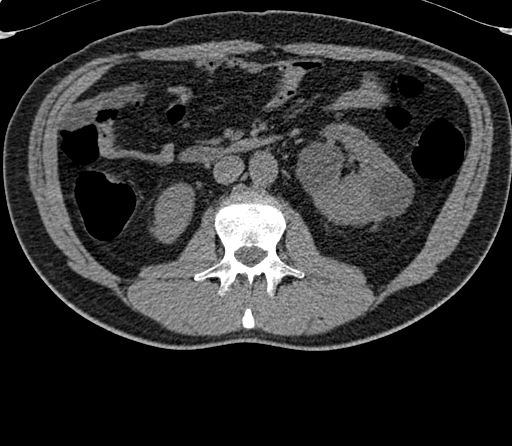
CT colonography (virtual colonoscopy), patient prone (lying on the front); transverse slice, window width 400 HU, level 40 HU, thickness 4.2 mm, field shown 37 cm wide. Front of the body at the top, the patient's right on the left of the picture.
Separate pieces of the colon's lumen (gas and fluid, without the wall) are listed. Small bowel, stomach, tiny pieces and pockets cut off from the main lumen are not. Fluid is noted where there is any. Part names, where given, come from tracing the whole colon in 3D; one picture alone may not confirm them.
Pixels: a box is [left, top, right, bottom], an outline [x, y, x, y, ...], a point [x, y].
Level: about 8 cm above the top of the iliac crests. The open lumen of the colon shows in 4 places.
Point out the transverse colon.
On the patient's left, [389, 109, 405, 122], 0.8 cm wide; on the patient's left, [401, 81, 415, 89], 0.6 cm wide.
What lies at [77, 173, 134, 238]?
Ascending colon, 2.7 cm wide.
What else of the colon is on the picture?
Descending colon, on the patient's left, [413, 125, 462, 175], 3.0 cm wide.
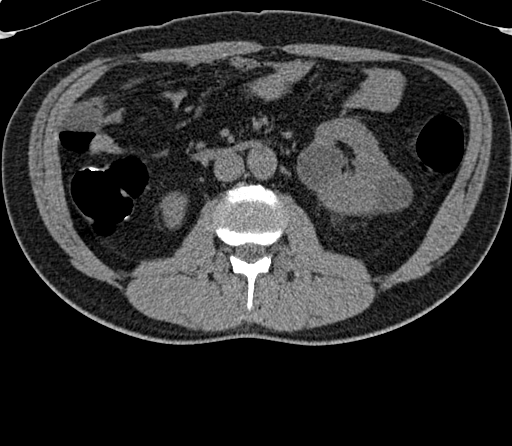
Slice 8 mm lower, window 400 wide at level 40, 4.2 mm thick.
2 separate pieces of colon lumen.
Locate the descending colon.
On the patient's left, [418, 119, 461, 169], 3.1 cm wide.
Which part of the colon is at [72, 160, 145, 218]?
Ascending colon near the cecum, 3.0 cm wide.
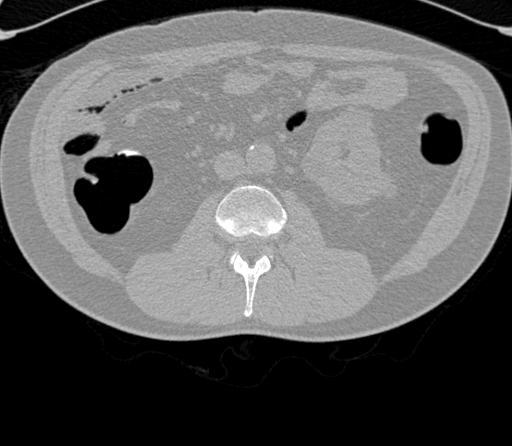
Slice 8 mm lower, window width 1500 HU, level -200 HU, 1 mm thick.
2 separate pieces of colon lumen.
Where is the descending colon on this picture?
On the patient's left, [422, 114, 461, 163], 2.7 cm wide.
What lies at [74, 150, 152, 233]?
Ascending colon near the cecum, 3.6 cm wide, under 5% fluid, tagged bright, near 490 HU, up to 6 mm deep, fluid at [119, 150, 138, 157].